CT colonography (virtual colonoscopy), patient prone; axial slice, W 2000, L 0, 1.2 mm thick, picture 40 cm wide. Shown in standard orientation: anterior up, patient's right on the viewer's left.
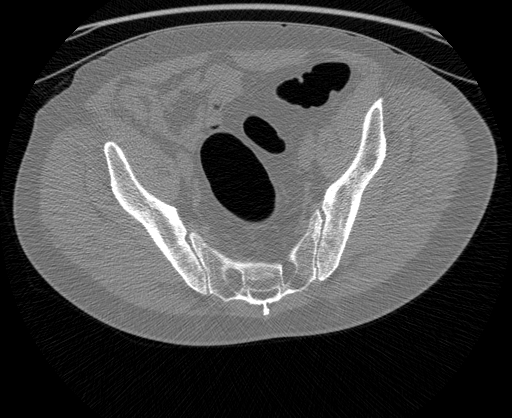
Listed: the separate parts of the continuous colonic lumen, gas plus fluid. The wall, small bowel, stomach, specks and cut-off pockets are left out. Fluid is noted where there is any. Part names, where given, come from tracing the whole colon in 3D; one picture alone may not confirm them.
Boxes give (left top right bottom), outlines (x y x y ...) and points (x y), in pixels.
Level: about 9 cm below the top of the iliac crests. The open lumen of the colon shows in 3 places.
1. Sigmoid colon near the rectum, near the midline: (201 133 274 220); 4.3 cm wide.
2. Sigmoid colon, near the midline: outline (249 117 257 117 266 122 276 132 275 134 277 137 283 142 283 150 280 152 269 151 249 137 244 130 244 123); 1.7 cm wide.
3. Sigmoid colon, on the patient's left: outline (323 63 343 63 349 70 343 86 338 90 333 88 329 90 323 103 305 107 292 103 278 94 277 89 283 83 295 78 301 84 305 79 303 74 312 72 315 66); 2.2 cm wide.